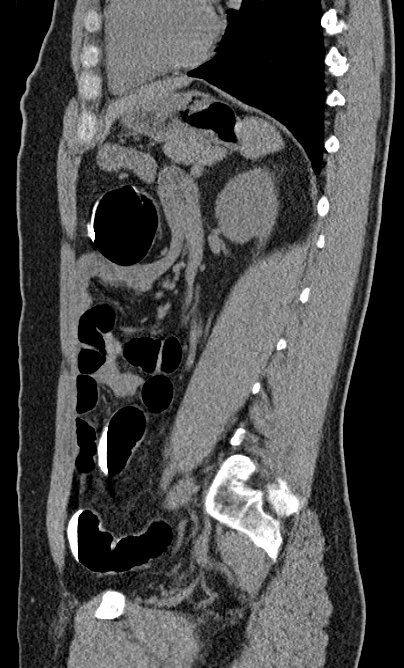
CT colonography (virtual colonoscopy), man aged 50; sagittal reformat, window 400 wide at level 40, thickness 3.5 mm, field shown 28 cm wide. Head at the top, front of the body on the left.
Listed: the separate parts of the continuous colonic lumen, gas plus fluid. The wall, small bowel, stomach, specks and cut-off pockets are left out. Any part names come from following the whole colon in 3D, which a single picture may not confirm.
Boxes give (left top right bottom), outlines (x y x y ...) and points (x y), in pixels.
Position: prone (lying on the front), as the fluid layers on the anterior side.
The plane lies 4 cm left of the midline. Colon lumen: 3 pieces.
1. Sigmoid colon: outline (80 511 94 516 99 535 107 534 111 537 108 543 111 555 123 539 140 538 156 526 164 526 169 530 168 541 163 549 142 562 119 570 95 570 76 558 71 548 69 524); 2.2 cm wide; fluid fills about 10%, tagged bright, near 1120 HU, up to 10 mm deep, fluid at (68 511 82 556).
2. Transverse colon: (89 188 155 263); 3.9 cm wide; about 5% fluid, about 130 HU, up to 7 mm deep, fluid at (89 207 98 239).
3. Sigmoid colon: (99 409 142 471); 2.2 cm wide; 15% of it is fluid, contrast-tagged, about 1150 HU, up to 8 mm deep, fluid at (99 428 109 471).